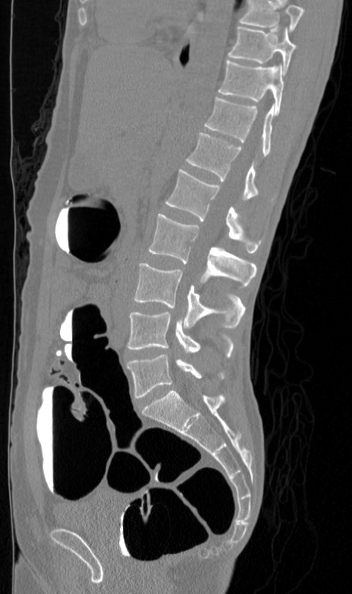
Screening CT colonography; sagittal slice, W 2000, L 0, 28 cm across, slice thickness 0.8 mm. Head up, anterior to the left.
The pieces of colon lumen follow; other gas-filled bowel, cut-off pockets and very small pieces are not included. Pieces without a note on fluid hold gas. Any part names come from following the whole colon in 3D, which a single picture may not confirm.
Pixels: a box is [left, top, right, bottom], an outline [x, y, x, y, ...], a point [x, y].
Position: prone, as the fluid layers on the anterior side.
The plane lies in the midline. The open lumen of the colon shows in 7 places.
1. Cecum near the ascending colon: [36, 386, 111, 499]; 5.0 cm wide; about 20% fluid, tagged bright, near 1150 HU, up to 16 mm deep, fluid at [36, 387, 56, 494].
2. Transverse colon: [55, 200, 119, 261]; 3.9 cm wide; about 20% fluid, tagged (1140 HU), up to 13 mm deep, fluid at [55, 200, 71, 253].
3. Sigmoid colon: outline [90, 304, 98, 309, 105, 324, 105, 331, 92, 337, 106, 337, 104, 349, 110, 348, 116, 353, 132, 410, 140, 421, 127, 446, 122, 448, 118, 446, 116, 426, 103, 398, 82, 384, 77, 363, 57, 352, 67, 343, 60, 336, 60, 328, 68, 311]; 3.1 cm wide; about 10% fluid, tagged (1420 HU), up to 14 mm deep, fluid at [57, 309, 74, 359].
4. Sigmoid colon: [107, 452, 149, 492]; 2.8 cm wide.
5. Rectum: [119, 489, 207, 559]; 3.8 cm wide; 5% of it is fluid, tagged bright, near 1070 HU, fluid at [119, 521, 131, 555].
6. Sigmoid colon: outline [151, 428, 170, 432, 185, 441, 199, 453, 199, 459, 181, 471, 174, 479, 160, 480, 158, 476, 161, 463, 157, 462, 151, 468, 136, 449, 138, 438]; 2.7 cm wide; gas, with bright residue at its wall.
7. Rectosigmoid region: outline [203, 468, 219, 472, 231, 492, 233, 514, 228, 527, 220, 534, 211, 530, 197, 508, 177, 488]; 3.2 cm wide.